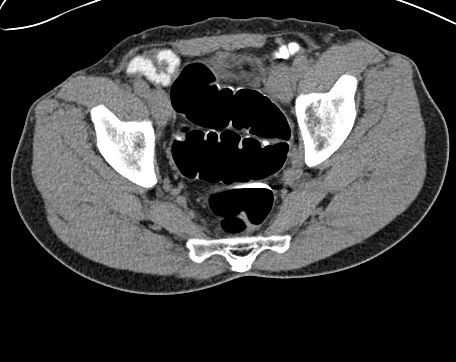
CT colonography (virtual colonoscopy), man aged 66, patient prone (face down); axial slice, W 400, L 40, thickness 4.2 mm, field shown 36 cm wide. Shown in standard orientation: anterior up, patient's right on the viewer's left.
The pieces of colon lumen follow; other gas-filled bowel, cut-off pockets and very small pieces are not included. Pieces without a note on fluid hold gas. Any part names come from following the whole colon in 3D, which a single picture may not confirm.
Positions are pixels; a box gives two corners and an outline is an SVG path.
Height: about 10 cm below the iliac crests. The open lumen of the colon shows in 4 places.
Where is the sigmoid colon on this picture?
Across the midline, outline M189 65H199L210 72L213 78L203 83L206 87H216L217 94L228 89L233 98L238 91L249 90L265 97L283 116L289 130L288 138L259 135L251 132L250 124L235 126L231 118L222 126L204 125L177 110L172 102V89Z, 2.8 cm wide; across the midline, x1=173 y1=131 x2=286 y2=182, 2.8 cm wide, gas, with bright residue at its wall.
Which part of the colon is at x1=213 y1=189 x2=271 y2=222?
Rectum near the sigmoid colon, 2.0 cm wide, gas, with bright residue at its wall.
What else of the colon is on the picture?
Rectum, near the midline, x1=227 y1=221 x2=241 y2=229, 0.7 cm wide.